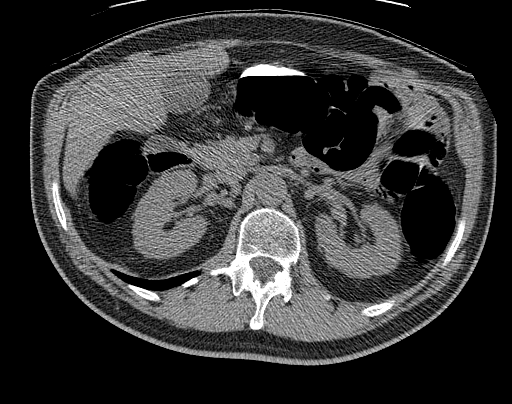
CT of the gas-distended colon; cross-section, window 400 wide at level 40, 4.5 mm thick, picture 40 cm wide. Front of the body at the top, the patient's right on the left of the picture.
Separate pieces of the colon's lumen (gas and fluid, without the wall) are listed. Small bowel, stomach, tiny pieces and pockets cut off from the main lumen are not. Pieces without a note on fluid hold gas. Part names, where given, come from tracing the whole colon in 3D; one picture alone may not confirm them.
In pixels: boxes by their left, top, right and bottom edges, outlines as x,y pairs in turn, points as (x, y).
Patient prone (face down): fluid settles along the anterior wall.
Height: about 12 cm above the iliac crests. Colon lumen: 5 pieces.
1. Hepatic flexure, on the patient's right: (l=90, t=156, r=146, b=216); 2.7 cm wide.
2. Hepatic flexure, on the patient's right: outline (121,143,133,143,135,145,131,147,137,151,124,151,103,154,102,153,102,151,105,150,107,147); 0.7 cm wide.
3. Transverse colon, near the midline: (l=238, t=65, r=327, b=132); 4.6 cm wide; about 10% fluid, tagged (740 HU), up to 11 mm deep, fluid at (l=242, t=65, r=304, b=78).
4. Transverse colon, on the patient's left: (l=383, t=163, r=417, b=190); 2.0 cm wide.
5. Descending colon, on the patient's left: (l=402, t=184, r=454, b=257); 4.0 cm wide.